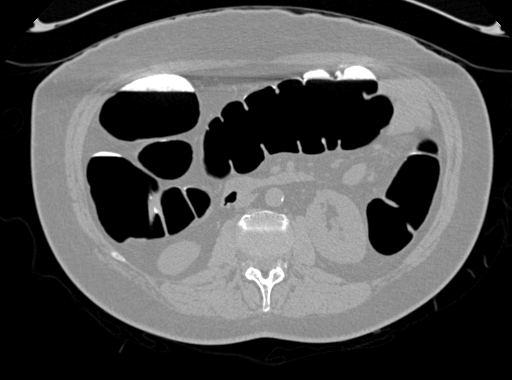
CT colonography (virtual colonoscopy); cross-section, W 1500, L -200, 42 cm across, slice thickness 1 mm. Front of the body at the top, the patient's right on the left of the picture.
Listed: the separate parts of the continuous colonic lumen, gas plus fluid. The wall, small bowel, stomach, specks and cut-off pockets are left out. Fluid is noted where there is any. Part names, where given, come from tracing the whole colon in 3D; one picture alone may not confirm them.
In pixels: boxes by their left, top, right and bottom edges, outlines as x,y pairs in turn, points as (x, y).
Position: prone, as the fluid layers on the anterior side.
The slice lies about 8 cm above the iliac crests. The open lumen of the colon shows in 8 places.
| Part | Side | Place | Width | Content |
| --- | --- | --- | --- | --- |
| right colic (hepatic) flexure running into the ascending colon | on the patient's right | (l=87, t=152, r=164, b=241) | 4.6 cm | under 5% fluid, tagged (800 HU), up to 4 mm deep, fluid at (l=94, t=152, r=117, b=156) |
| transverse colon | on the patient's right | (l=100, t=74, r=198, b=140) | 5.1 cm | about 20% fluid, tagged (810 HU), up to 16 mm deep, fluid at (l=121, t=74, r=193, b=92) |
| transverse colon | on the patient's right | (l=138, t=141, r=191, b=178) | 3.1 cm | gas |
| right colic (hepatic) flexure | on the patient's right | outline (171,188,179,189,194,217,186,226,171,234,168,232,161,203,163,193) | 2.2 cm | gas |
| right colic (hepatic) flexure | on the patient's right | outline (189,188,198,189,204,192,209,198,209,203,204,212,200,216,197,215,187,195,187,189) | 1.5 cm | gas |
| transverse colon | across the midline | outline (358,65,369,70,376,83,376,90,363,90,362,97,369,100,383,96,392,107,388,123,369,142,345,149,338,138,336,146,328,149,322,136,324,149,316,153,304,152,298,139,297,152,270,153,261,142,263,159,253,169,238,172,229,158,226,174,219,177,208,172,205,135,213,119,224,121,221,113,229,103,240,102,247,111,245,99,254,92,271,87,278,94,280,83,298,81,307,72,323,70,332,75) | 5.2 cm | about 5% fluid, tagged (640 HU), up to 16 mm deep, fluid at (l=299, t=65, r=375, b=84) |
| descending colon | on the patient's left | outline (414,155,427,155,437,160,435,188,417,228,405,223,411,234,409,241,399,250,385,254,370,241,367,207,374,199,399,207,386,193,408,157) | 3.4 cm | gas |
| descending colon | on the patient's left | (l=418, t=141, r=436, b=152) | 0.9 cm | gas |